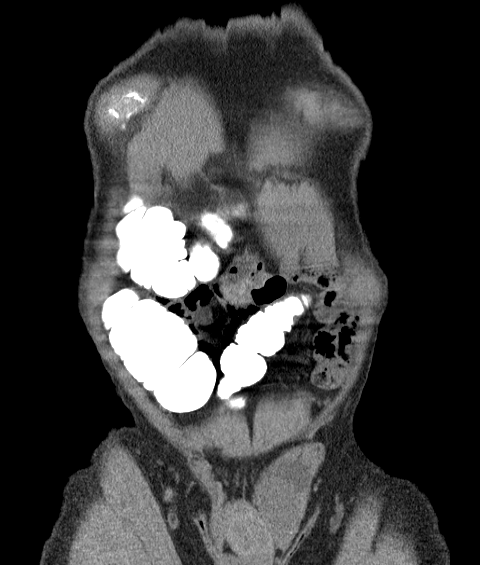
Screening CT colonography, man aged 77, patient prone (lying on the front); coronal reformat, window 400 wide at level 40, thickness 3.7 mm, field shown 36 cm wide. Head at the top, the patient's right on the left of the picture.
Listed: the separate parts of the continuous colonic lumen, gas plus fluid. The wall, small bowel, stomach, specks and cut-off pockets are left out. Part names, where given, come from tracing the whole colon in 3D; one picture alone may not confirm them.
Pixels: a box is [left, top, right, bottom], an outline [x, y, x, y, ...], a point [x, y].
3 separate pieces of colon lumen.
1. Stretch from the ascending colon to the cecum, on the patient's right: outline [124, 290, 131, 291, 138, 301, 151, 300, 178, 317, 194, 337, 193, 352, 204, 354, 211, 363, 214, 382, 199, 407, 188, 411, 166, 408, 155, 390, 145, 387, 145, 382, 137, 379, 116, 351, 106, 326, 104, 306, 109, 298]; 5.3 cm wide; filled with fluid, tagged bright, near 1100 HU.
2. Transverse colon, on the patient's right: outline [140, 208, 167, 210, 171, 219, 184, 228, 178, 236, 182, 242, 179, 260, 188, 261, 195, 250, 203, 250, 216, 262, 214, 273, 208, 278, 195, 277, 194, 284, 186, 291, 173, 294, 163, 292, 160, 285, 138, 283, 120, 261, 123, 242, 118, 228, 130, 213]; 4.3 cm wide; fluid-filled, almost no gas, tagged bright, near 1230 HU.
3. Sigmoid colon, near the midline: outline [291, 299, 299, 302, 300, 311, 294, 315, 286, 314, 290, 325, 289, 329, 282, 331, 282, 344, 270, 355, 257, 353, 265, 364, 263, 373, 254, 382, 242, 385, 228, 395, 221, 395, 219, 385, 226, 376, 221, 366, 226, 350, 238, 343, 238, 334, 253, 316]; 2.9 cm wide; filled with fluid, tagged (1060 HU).